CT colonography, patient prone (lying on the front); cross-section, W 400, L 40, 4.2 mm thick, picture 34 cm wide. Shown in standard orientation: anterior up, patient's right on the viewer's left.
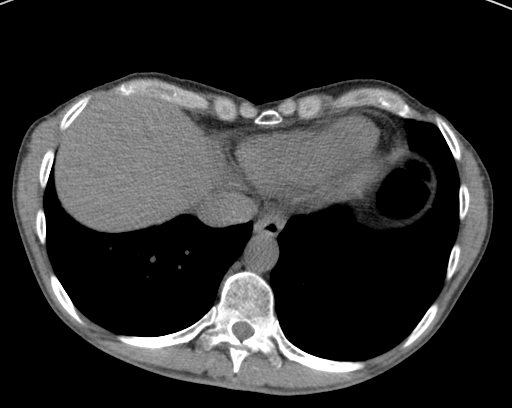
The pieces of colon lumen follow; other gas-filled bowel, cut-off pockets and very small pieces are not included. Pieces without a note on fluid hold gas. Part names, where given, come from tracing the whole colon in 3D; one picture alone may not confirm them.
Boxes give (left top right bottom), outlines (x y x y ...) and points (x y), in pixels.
The slice lies about 21 cm above the top of the iliac crests. Colon lumen: one piece.
1. Left colic (splenic) flexure, on the patient's left: (383 174 424 212); 2.4 cm wide.
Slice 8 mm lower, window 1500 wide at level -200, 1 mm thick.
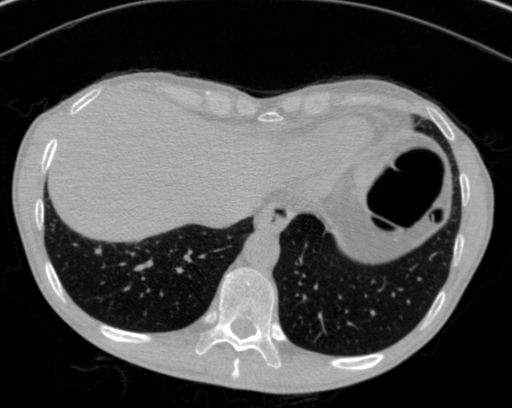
Colon lumen: one piece.
1. Left colic (splenic) flexure, on the patient's left: (368 150 442 226); 3.5 cm wide.
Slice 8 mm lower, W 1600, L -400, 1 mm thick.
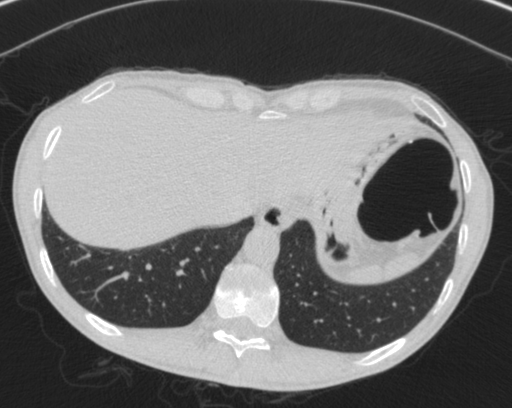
Colon lumen: one piece.
1. Left colic (splenic) flexure, on the patient's left: (358 139 456 240); 4.5 cm wide.